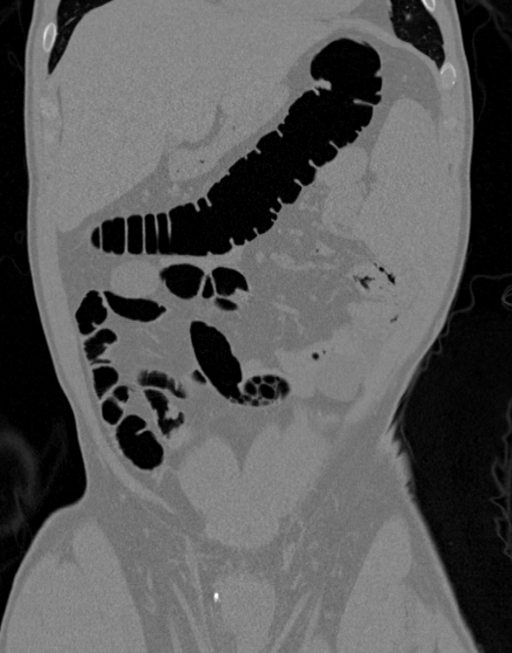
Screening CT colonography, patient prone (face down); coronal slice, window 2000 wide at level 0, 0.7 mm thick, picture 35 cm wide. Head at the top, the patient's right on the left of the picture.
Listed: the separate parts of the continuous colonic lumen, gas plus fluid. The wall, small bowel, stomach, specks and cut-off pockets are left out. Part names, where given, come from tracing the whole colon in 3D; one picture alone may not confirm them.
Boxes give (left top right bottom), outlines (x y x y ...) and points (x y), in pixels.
Colon lumen: 3 pieces.
1. Transverse colon, on the patient's right: (102 218 123 253); 1.5 cm wide; gas-filled, no fluid.
2. Transverse colon, on the patient's right: (128 215 141 253); 0.9 cm wide; no fluid.
3. Left colic (splenic) flexure running into the transverse colon, across the midline: outline (342 39 370 47 379 60 373 74 380 77 374 92 379 100 352 99 371 106 367 124 354 130 352 141 338 146 329 139 335 155 320 165 309 158 311 182 293 178 300 187 296 197 286 203 278 196 278 211 268 208 276 218 264 232 253 226 255 237 242 244 230 237 230 248 222 253 158 248 148 253 145 216 153 216 157 240 157 215 165 214 169 240 173 208 191 204 199 212 199 199 211 207 208 193 238 160 252 151 260 154 257 145 268 133 283 136 279 125 298 98 332 89 329 80 315 79 311 64); 3.9 cm wide; gas only.